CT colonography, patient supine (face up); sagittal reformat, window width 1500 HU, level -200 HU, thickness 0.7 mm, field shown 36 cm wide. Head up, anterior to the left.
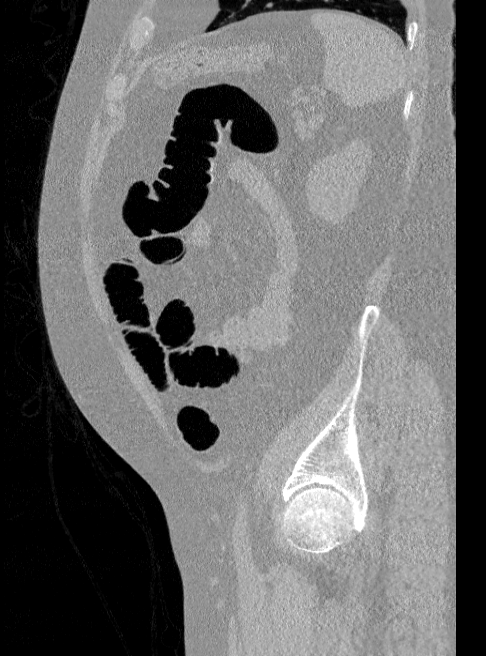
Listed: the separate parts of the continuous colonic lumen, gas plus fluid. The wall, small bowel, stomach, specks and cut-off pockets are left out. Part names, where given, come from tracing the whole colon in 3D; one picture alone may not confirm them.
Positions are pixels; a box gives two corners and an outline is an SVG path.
The plane lies 10 cm left of the midline. The open lumen of the colon shows in 2 places.
| Part | Place | Width | Content |
| --- | --- | --- | --- |
| colonic loop | outline M221 85L240 89L266 112L275 129L274 147L264 152L242 149L231 139L234 120L228 118L223 125L220 118H214L216 140L207 142L215 151L204 157L209 163L204 170L209 181L201 208L179 229L161 232L151 228L147 236H138L123 214L129 190L141 181L148 188L144 196L160 200L153 184L157 181L164 188L170 186L159 177V172L174 167L164 161L168 141L177 139L171 133L176 117L182 114L179 109L183 98L193 90Z | 3.0 cm | gas only |
| colonic loop | x1=178 y1=407 x2=218 y2=450 | 2.2 cm | gas-filled, no fluid |